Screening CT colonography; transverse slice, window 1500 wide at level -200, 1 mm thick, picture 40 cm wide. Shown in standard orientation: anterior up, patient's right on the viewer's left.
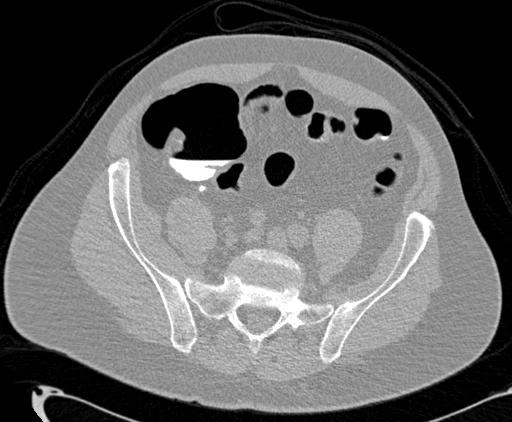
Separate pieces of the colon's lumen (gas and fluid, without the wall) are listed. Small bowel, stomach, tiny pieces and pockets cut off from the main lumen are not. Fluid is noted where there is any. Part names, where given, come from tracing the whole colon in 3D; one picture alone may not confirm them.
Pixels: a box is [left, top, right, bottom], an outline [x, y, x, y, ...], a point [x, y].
Position: supine (face up), as the fluid layers on the posterior side.
The slice lies about 4 cm below the iliac crests. The open lumen of the colon shows in 6 places.
Stretch from the ascending colon to the cecum, on the patient's right, at [142, 83, 245, 179]: 4.7 cm wide, 15% of it is fluid, tagged (1000 HU), up to 17 mm deep, fluid at [170, 158, 230, 179]. Sigmoid colon, near the midline, at [265, 153, 293, 185]: 2.0 cm wide. Sigmoid colon, on the patient's left, at [308, 113, 323, 137]: 1.1 cm wide. Sigmoid colon, on the patient's left, at [331, 118, 343, 131]: 0.7 cm wide. Sigmoid colon, on the patient's left, at [355, 108, 390, 139]: 2.3 cm wide, 10% of it is fluid, up to 5 mm deep, fluid at [370, 133, 388, 139]. Sigmoid-descending junction, on the patient's left, at [376, 169, 394, 185]: 1.0 cm wide.